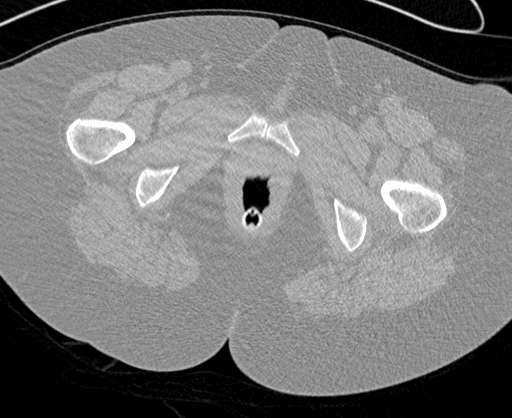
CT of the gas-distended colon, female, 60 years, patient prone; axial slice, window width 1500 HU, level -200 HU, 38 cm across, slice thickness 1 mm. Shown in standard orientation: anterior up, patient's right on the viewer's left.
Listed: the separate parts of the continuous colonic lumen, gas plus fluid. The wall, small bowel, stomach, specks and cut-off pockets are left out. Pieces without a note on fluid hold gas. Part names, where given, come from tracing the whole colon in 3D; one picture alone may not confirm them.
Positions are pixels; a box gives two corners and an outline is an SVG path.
Height: about 17 cm below the iliac crests. The open lumen of the colon shows in one place.
Rectum, near the midline, at x1=243 y1=179 x2=268 y2=211: 1.8 cm wide.
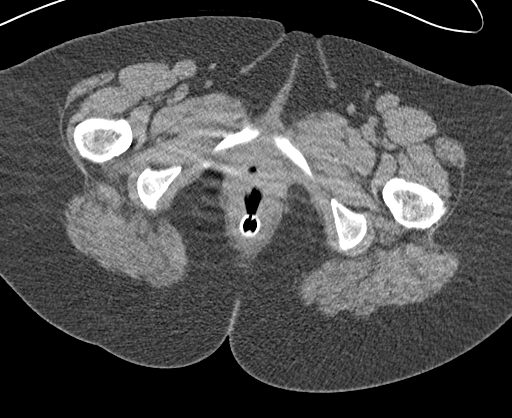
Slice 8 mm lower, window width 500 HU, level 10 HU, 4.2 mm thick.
The open lumen of the colon shows in one place.
Rectum, near the midline, at x1=248 y1=192 x2=258 y2=211: 0.6 cm wide.
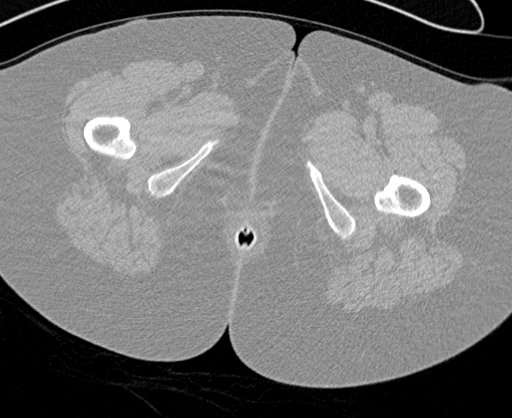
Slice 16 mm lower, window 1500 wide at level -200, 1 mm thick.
The open lumen of the colon shows in one place.
Colon, near the midline, at x1=239 y1=233 x2=252 y2=243: 0.4 cm wide, gas, with bright residue at its wall.